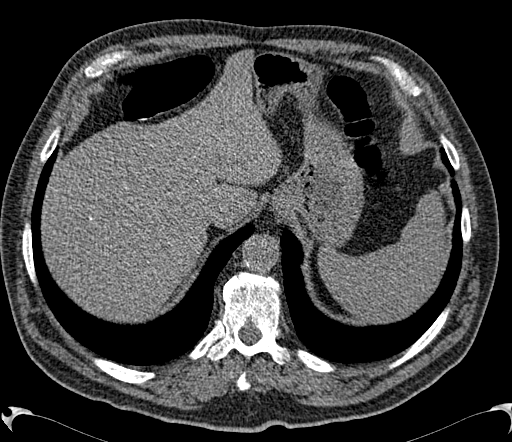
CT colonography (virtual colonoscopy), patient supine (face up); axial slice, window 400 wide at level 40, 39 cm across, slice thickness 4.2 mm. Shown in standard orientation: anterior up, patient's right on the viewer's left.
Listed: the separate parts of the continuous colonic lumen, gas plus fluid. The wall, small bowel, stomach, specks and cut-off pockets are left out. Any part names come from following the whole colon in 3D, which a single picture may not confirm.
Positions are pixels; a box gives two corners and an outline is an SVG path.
Level: about 16 cm above the top of the iliac crests. The open lumen of the colon shows in 4 places.
1. Transverse colon, on the patient's right: outline M195 58L209 61L211 72L192 96L148 116H131L126 113L124 103L143 74L178 60Z; 3.2 cm wide; gas-filled, no fluid.
2. Transverse colon near the splenic flexure, on the patient's left: outline M342 77L351 80L360 89L363 98L356 104L365 105V110L368 112L367 115L347 120V116L343 112L346 109L337 105L330 96L328 87L333 80Z; 2.1 cm wide; gas-filled, no fluid.
3. Splenic flexure, on the patient's left: x1=346 y1=121 x2=371 y2=135; 0.9 cm wide; no fluid.
4. Splenic flexure, on the patient's left: x1=356 y1=147 x2=378 y2=165; 1.1 cm wide; gas-filled, no fluid.